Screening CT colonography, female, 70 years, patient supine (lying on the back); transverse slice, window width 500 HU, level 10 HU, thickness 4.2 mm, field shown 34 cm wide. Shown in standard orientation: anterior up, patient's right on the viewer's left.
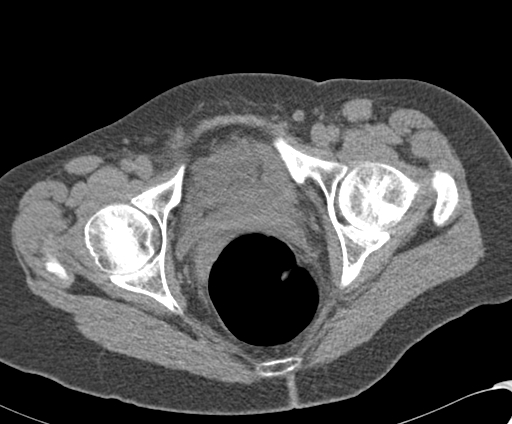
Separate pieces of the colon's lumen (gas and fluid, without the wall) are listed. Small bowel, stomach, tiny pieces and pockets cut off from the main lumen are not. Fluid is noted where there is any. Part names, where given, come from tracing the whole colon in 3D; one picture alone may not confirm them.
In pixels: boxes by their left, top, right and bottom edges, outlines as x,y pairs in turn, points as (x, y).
Level: about 15 cm below the iliac crests. Colon lumen: one piece.
1. Rectum, near the midline: (l=210, t=236, r=315, b=343); 4.6 cm wide.
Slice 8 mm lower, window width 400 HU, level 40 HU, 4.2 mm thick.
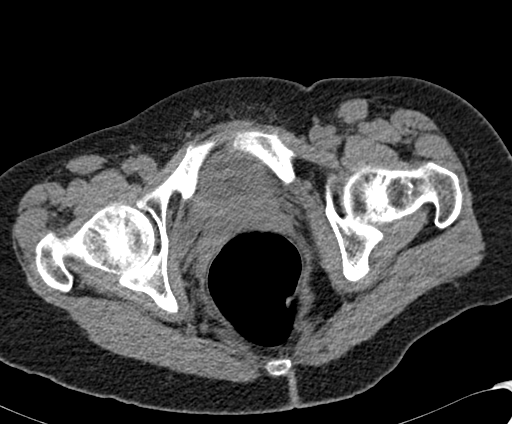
Colon lumen: one piece.
1. Rectum, near the midline: (l=209, t=235, r=299, b=344); 5.0 cm wide.
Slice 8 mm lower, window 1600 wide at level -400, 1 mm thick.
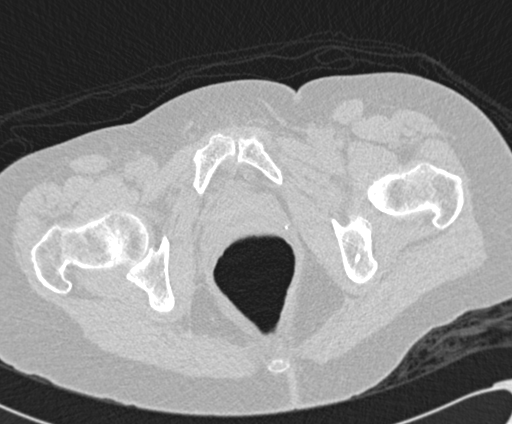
The open lumen of the colon shows in one place.
1. Rectum, near the midline: (l=214, t=237, r=293, b=331); 4.6 cm wide.